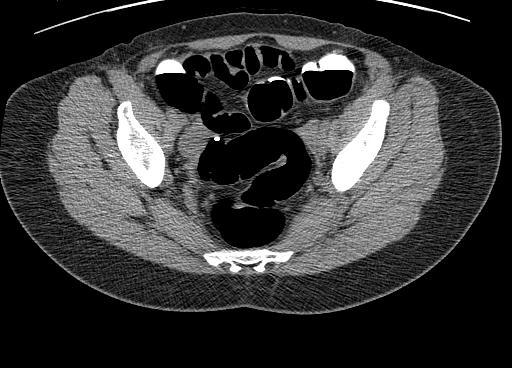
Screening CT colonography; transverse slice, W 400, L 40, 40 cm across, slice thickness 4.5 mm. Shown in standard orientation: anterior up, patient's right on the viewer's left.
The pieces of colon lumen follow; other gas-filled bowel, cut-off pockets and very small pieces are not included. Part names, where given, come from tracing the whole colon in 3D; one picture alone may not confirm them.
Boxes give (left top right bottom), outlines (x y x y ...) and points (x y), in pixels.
The fluid lies against the front wall of the bowel, so the patient is prone (face down).
The slice lies about 10 cm below the top of the iliac crests. Colon lumen: 6 pieces.
1. Cecum, on the patient's right: (157 61 200 110); 2.4 cm wide; 20% of it is fluid, contrast-tagged, about 1080 HU, up to 12 mm deep, fluid at (157 61 184 75).
2. Sigmoid colon, across the midline: outline (268 128 295 136 309 160 306 176 290 195 273 197 271 204 253 203 245 198 256 179 288 163 284 152 246 177 238 172 231 182 215 181 216 173 211 169 203 172 206 178 201 175 201 158 213 140 228 146 252 131); 2.8 cm wide; no fluid.
3. Upper rectum or lowest sigmoid colon, near the midline: (223 209 280 246); 2.8 cm wide; filled with gas.
4. Sigmoid colon, near the midline: (249 84 279 120); 2.1 cm wide; gas-filled, no fluid.
5. Sigmoid colon, near the midline: outline (275 81 283 81 289 90 291 103 286 108 279 93 272 83); 0.9 cm wide; gas-filled; some tagged residue lies along the wall.
6. Sigmoid colon, on the patient's left: (302 55 352 98); 3.0 cm wide; about 35% fluid, contrast-tagged, about 1120 HU, up to 15 mm deep, fluid at (302 55 352 73).